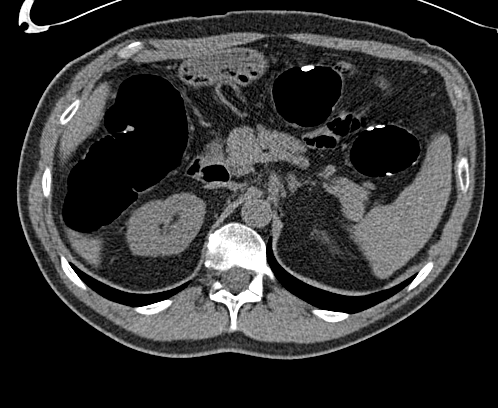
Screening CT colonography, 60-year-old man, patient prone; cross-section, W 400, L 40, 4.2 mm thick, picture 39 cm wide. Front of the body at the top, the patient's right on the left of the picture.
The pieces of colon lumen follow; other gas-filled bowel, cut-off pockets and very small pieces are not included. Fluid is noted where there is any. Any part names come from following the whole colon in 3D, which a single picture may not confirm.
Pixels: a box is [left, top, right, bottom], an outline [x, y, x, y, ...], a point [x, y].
Level: about 15 cm above the iliac crests. Colon lumen: 3 pieces.
Transverse colon running into the hepatic flexure, on the patient's right, at outline [137, 76, 162, 79, 178, 93, 186, 128, 184, 147, 175, 164, 155, 182, 140, 190, 130, 185, 127, 188, 135, 198, 110, 221, 81, 229, 65, 216, 71, 174, 101, 140, 110, 137, 115, 141, 115, 135, 136, 130, 127, 122, 123, 128, 111, 131, 106, 121, 122, 85]: 4.5 cm wide. Transverse colon near the splenic flexure, on the patient's left, at [273, 66, 339, 125]: 4.3 cm wide, under 5% fluid, contrast-tagged, about 1420 HU, up to 5 mm deep, fluid at [301, 66, 313, 71]. Descending colon near the splenic flexure, on the patient's left, at [351, 125, 417, 175]: 3.5 cm wide, a little fluid, tagged bright, near 490 HU, up to 4 mm deep, fluid at [368, 126, 379, 130].